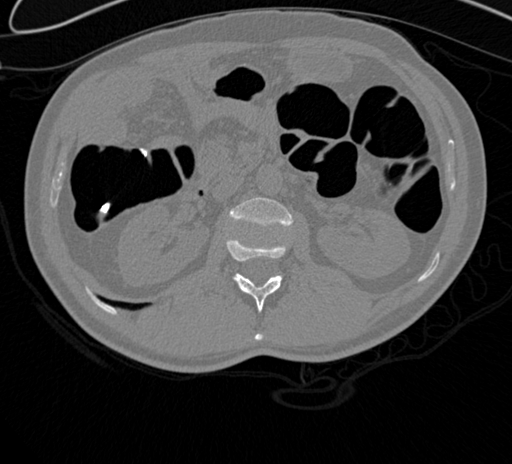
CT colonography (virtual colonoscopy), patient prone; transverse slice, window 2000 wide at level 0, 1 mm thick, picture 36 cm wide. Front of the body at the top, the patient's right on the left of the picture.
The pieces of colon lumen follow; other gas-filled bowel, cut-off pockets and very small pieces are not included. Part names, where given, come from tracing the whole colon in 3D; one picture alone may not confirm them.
Boxes give (left top right bottom), outlines (x y x y ...) and points (x y), in pixels.
Height: about 10 cm above the iliac crests. 9 separate pieces of colon lumen.
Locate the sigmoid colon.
On the patient's left, (277 84 348 138), 3.3 cm wide, gas only; near the midline, (280 134 299 153), 1.0 cm wide, no fluid; on the patient's left, outline (309 140 326 143 316 152 312 159 314 164 323 161 325 154 339 143 349 142 354 145 355 181 348 191 337 196 324 196 317 190 319 173 315 170 300 169 292 164 290 156), 2.6 cm wide, gas only.
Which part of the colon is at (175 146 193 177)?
Transverse colon near the right colic (hepatic) flexure, 1.0 cm wide, no fluid.
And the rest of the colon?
Right colic (hepatic) flexure, on the patient's right, outline (90 145 96 146 99 153 110 146 128 152 137 149 151 167 151 152 163 149 181 184 172 193 126 207 108 219 112 203 107 200 94 215 97 226 86 230 75 219 77 202 71 173 78 154), 3.8 cm wide, gas-filled; some tagged residue lies along the wall.
Transverse colon, near the midline, (215 68 264 99), 2.1 cm wide, no fluid.
Transverse colon near the left colic (splenic) flexure, on the patient's left, (351 86 427 157), 3.5 cm wide, gas only.
Descending colon, on the patient's left, (386 164 406 183), 0.8 cm wide, gas-filled, no fluid.
Descending colon, on the patient's left, outline (432 167 435 167 437 171 441 208 433 225 421 232 407 226 397 215 395 207 402 196), 2.9 cm wide, filled with gas.
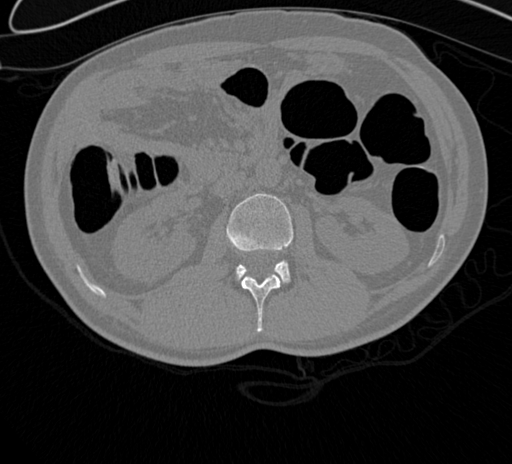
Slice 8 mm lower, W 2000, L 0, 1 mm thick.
The open lumen of the colon shows in 9 places.
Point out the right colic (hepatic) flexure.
On the patient's right, (71 146 120 232), 2.8 cm wide, filled with gas; on the patient's right, (135 153 155 188), 1.1 cm wide, filled with gas; transverse colon running into the right colic (hepatic) flexure, on the patient's right, (155 156 177 184), 1.5 cm wide, gas only.
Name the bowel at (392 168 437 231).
Descending colon, 3.2 cm wide, no fluid.
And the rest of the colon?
Transverse colon, near the midline, (221 68 267 106), 2.4 cm wide, filled with gas.
Sigmoid colon, on the patient's left, (281 81 356 137), 4.0 cm wide, no fluid.
Sigmoid colon, on the patient's left, (290 143 305 165), 0.8 cm wide, gas-filled, no fluid.
Sigmoid colon, on the patient's left, (304 140 372 194), 2.9 cm wide, filled with gas.
Transverse colon near the left colic (splenic) flexure, on the patient's left, (360 94 429 163), 3.8 cm wide, gas only.
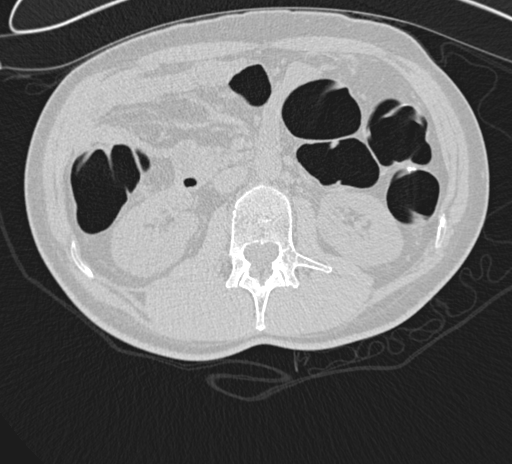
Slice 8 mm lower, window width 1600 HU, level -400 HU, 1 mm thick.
The open lumen of the colon shows in 7 places.
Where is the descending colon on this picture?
On the patient's left, (387 171 438 222), 2.7 cm wide, gas only.
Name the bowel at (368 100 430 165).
Transverse colon, 3.1 cm wide, filled with gas.
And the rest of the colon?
Ascending colon near the right colic (hepatic) flexure, on the patient's right, (71 145 139 232), 3.5 cm wide, filled with gas.
Ascending colon, on the patient's right, (138 152 148 168), 0.5 cm wide, gas-filled, no fluid.
Transverse colon, near the midline, (229 65 270 105), 2.2 cm wide, gas-filled, no fluid.
Sigmoid colon, on the patient's left, (282 80 360 138), 3.5 cm wide, gas-filled, no fluid.
Sigmoid colon, on the patient's left, (297 138 378 187), 2.9 cm wide, gas only.